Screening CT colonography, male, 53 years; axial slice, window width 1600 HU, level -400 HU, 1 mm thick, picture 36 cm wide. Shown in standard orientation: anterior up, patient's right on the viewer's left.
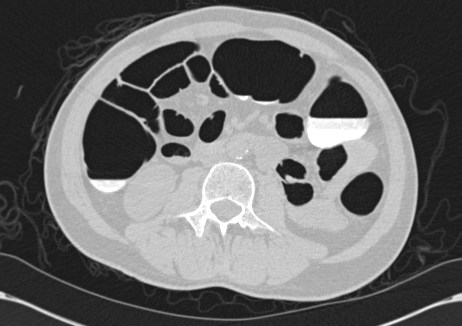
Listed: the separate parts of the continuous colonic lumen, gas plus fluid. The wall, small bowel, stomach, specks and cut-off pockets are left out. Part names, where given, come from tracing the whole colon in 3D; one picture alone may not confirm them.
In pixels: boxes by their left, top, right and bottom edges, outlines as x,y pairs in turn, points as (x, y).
Position: supine (lying on the back), as the fluid layers on the posterior side.
Level: about 5 cm above the top of the iliac crests. Colon lumen: 4 pieces.
| Part | Side | Place | Width | Content |
| --- | --- | --- | --- | --- |
| ascending colon | on the patient's right | (l=83, t=100, r=155, b=193) | 5.0 cm | about 10% fluid, tagged (370 HU), up to 13 mm deep, fluid at (l=90, t=177, r=128, b=193) |
| transverse colon | on the patient's left | (l=213, t=39, r=314, b=104) | 4.9 cm | a little fluid, tagged bright, near 250 HU, up to 6 mm deep, fluid at (l=237, t=95, r=256, b=102) |
| transverse colon | on the patient's left | (l=307, t=78, r=367, b=147) | 4.2 cm | 50% of it is fluid, tagged (700 HU), up to 26 mm deep, fluid at (l=307, t=115, r=367, b=147) |
| descending colon | on the patient's left | (l=341, t=173, r=382, b=214) | 2.6 cm | gas-filled, no fluid |